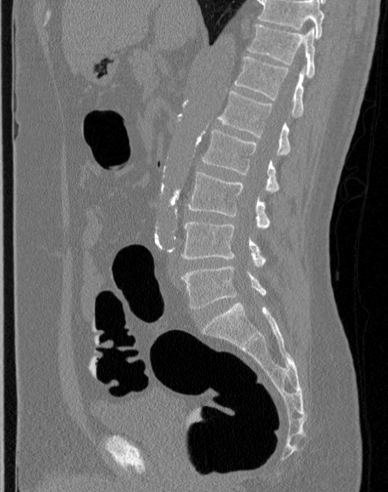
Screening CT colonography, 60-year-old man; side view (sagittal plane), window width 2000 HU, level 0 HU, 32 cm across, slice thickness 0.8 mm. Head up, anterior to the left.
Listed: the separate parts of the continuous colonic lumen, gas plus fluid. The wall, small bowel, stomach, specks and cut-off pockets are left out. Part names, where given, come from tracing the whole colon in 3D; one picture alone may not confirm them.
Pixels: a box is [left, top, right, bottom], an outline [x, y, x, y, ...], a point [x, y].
Position: prone (lying on the front), as the fluid layers on the anterior side.
The plane lies in the midline. The open lumen of the colon shows in 4 places.
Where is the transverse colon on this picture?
[84, 111, 129, 168], 3.2 cm wide, no fluid.
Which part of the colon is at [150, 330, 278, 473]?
Rectum near the sigmoid colon, 4.6 cm wide, under 5% fluid, contrast-tagged, about 320 HU, up to 16 mm deep, fluid at [184, 407, 203, 422].
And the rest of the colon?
Sigmoid colon, outline [102, 292, 110, 292, 121, 304, 123, 328, 134, 342, 130, 346, 114, 348, 137, 351, 124, 359, 128, 363, 138, 360, 143, 362, 142, 372, 147, 378, 144, 388, 116, 395, 110, 389, 120, 384, 117, 379, 105, 383, 91, 373, 91, 358, 100, 359, 104, 355, 98, 349, 111, 349, 115, 343, 109, 338, 101, 342, 100, 337, 105, 331, 92, 329, 92, 316, 87, 304], 2.6 cm wide, 10% of it is fluid, contrast-tagged, about 580 HU, up to 8 mm deep, fluid at [87, 298, 95, 316], [92, 321, 97, 329] and [89, 358, 98, 377].
Sigmoid colon, [112, 245, 163, 321], 3.3 cm wide, gas only.